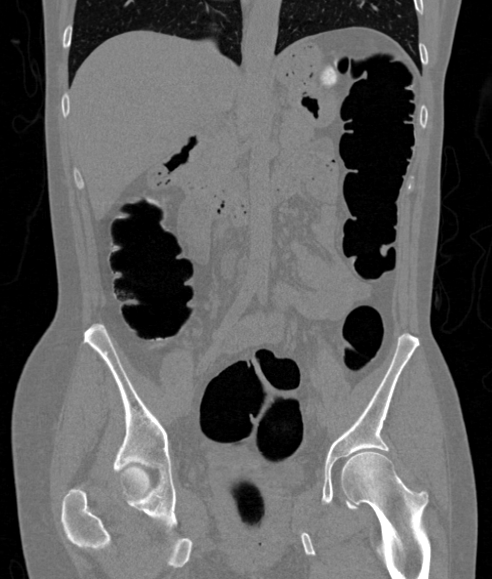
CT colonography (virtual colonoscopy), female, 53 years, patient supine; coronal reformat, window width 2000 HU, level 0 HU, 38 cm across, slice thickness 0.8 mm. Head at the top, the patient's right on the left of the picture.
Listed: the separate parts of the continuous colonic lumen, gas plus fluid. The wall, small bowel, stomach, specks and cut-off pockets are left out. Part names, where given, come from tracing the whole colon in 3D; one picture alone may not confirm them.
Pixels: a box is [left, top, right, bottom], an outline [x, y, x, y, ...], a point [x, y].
9 separate pieces of colon lumen.
1. Ascending colon near the cecum, on the patient's right: [111, 198, 192, 338]; 4.5 cm wide; under 5% fluid, contrast-tagged, about 300 HU, fluid at [143, 198, 157, 202].
2. Upper rectum or lowest sigmoid colon, near the midline: [200, 361, 264, 442]; 3.9 cm wide; filled with gas.
3. Rectum, near the midline: [237, 486, 262, 522]; 1.7 cm wide; no fluid.
4. Sigmoid colon, on the patient's left: outline [260, 349, 270, 351, 276, 359, 289, 359, 293, 361, 299, 374, 297, 386, 292, 388, 279, 388, 274, 386, 264, 374, 259, 361, 260, 359, 256, 356, 257, 351]; 2.3 cm wide; no fluid.
5. Sigmoid colon, on the patient's left: [257, 400, 302, 459]; 3.4 cm wide; no fluid.
6. Splenic flexure running into the transverse colon, on the patient's left: [318, 66, 337, 88]; 1.4 cm wide; fluid-filled, almost no gas, tagged bright, near 500 HU.
7. Splenic flexure, on the patient's left: [338, 58, 347, 72]; 0.7 cm wide; gas only.
8. Descending colon near the splenic flexure, on the patient's left: [340, 55, 414, 278]; 4.6 cm wide; gas only.
9. Sigmoid-descending junction, on the patient's left: [343, 306, 382, 369]; 3.0 cm wide; gas-filled, no fluid.